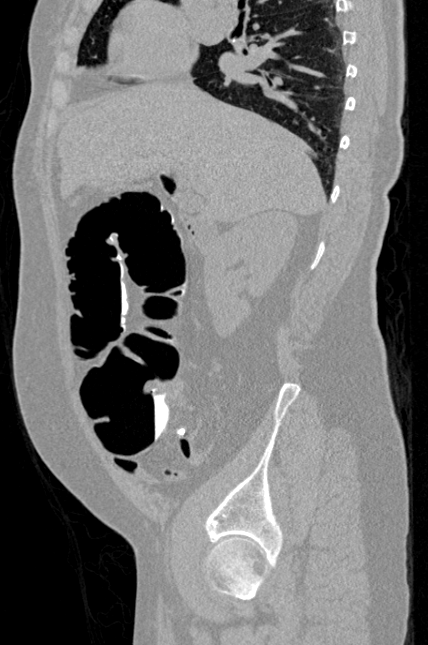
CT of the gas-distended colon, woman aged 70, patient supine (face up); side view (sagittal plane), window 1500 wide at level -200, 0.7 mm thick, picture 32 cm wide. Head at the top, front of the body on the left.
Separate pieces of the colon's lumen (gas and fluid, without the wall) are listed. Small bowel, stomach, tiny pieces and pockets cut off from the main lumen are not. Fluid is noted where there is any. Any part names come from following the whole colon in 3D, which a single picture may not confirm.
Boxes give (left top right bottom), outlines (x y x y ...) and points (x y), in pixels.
The plane lies 5 cm right of the midline. 4 separate pieces of colon lumen.
| Part | Place | Width | Content |
| --- | --- | --- | --- |
| stretch from the transverse colon to the ascending colon | outline (128 192 154 196 159 201 159 211 169 214 184 260 184 279 163 291 147 291 148 285 131 278 125 261 129 254 121 249 117 232 111 231 104 241 120 256 109 258 123 268 121 280 127 303 124 327 116 339 85 358 75 350 89 349 71 340 71 317 83 315 72 300 76 292 69 285 77 279 73 271 69 272 67 263 71 256 66 249 86 213) | 4.0 cm | under 5% fluid, tagged bright, near 880 HU, up to 6 mm deep, fluid at (120 282 127 327) |
| cecum near the ascending colon | outline (132 333 173 347 178 364 172 377 149 378 141 389 143 394 162 395 168 409 157 443 123 454 104 446 94 426 111 420 107 415 89 416 80 388 89 371 100 368 114 347 125 357 147 364 124 343) | 4.0 cm | 5% of it is fluid, tagged bright, near 800 HU, up to 13 mm deep, fluid at (151 395 168 444) |
| ascending colon | (143 296 176 318) | 1.6 cm | gas |
| ascending colon near the cecum | (148 328 170 338) | 0.4 cm | gas |